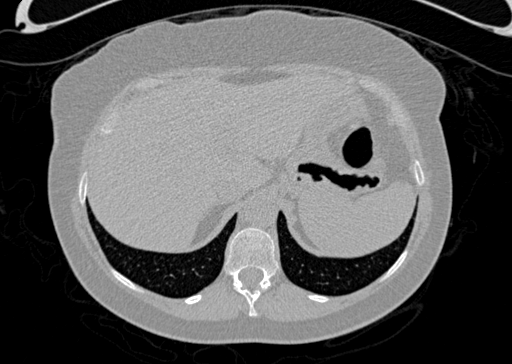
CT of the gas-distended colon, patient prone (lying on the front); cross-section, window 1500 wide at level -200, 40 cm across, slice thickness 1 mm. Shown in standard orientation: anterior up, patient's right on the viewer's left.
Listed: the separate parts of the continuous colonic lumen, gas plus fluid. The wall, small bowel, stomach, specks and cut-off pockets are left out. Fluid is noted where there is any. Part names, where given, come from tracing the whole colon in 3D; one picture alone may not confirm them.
In pixels: boxes by their left, top, right and bottom edges, outlines as x,y pairs in turn, points as (x, y).
The slice lies about 15 cm above the top of the iliac crests. One piece of colon lumen.
1. Left colic (splenic) flexure, on the patient's left: (l=343, t=128, r=371, b=167); 2.2 cm wide.